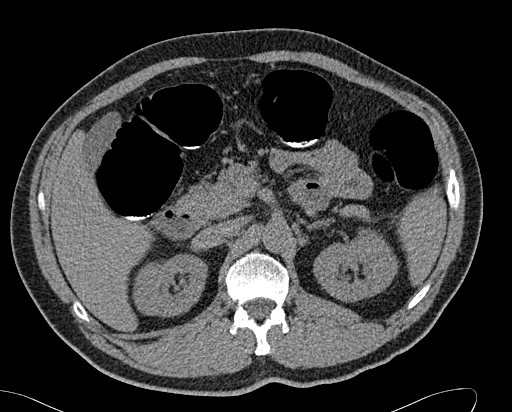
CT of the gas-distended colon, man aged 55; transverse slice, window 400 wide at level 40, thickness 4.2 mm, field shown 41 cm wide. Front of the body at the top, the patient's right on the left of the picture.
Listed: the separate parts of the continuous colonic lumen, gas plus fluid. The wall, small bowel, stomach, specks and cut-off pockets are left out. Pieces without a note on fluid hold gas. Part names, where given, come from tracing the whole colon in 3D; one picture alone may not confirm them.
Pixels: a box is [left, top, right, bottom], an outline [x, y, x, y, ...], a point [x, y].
The fluid lies against the posterior wall of the bowel, so the patient is supine.
Level: about 11 cm above the top of the iliac crests. Colon lumen: 5 pieces.
1. Loop of colon, on the patient's right: [99, 120, 182, 213]; 5.4 cm wide.
2. Loop of colon, on the patient's right: [143, 85, 221, 145]; 4.3 cm wide; gas, with bright residue at its wall.
3. Loop of colon, on the patient's left: [267, 72, 331, 147]; 3.5 cm wide; fluid fills about 5%, tagged bright, near 280 HU, up to 10 mm deep, fluid at [286, 136, 318, 147].
4. Loop of colon, on the patient's left: [375, 112, 436, 187]; 3.6 cm wide.
5. Loop of colon, on the patient's left: [376, 161, 391, 176]; 0.8 cm wide.